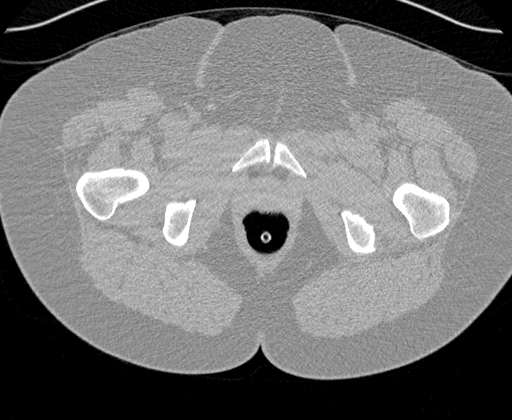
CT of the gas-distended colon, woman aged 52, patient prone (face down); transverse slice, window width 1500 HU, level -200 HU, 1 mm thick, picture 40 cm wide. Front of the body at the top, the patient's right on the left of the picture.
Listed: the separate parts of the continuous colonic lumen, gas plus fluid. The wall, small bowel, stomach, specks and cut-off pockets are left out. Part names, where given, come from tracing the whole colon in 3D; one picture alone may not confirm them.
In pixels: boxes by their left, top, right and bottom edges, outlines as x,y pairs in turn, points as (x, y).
Height: about 16 cm below the iliac crests. One piece of colon lumen.
1. Rectum, near the midline: (l=243, t=212, r=288, b=252); 2.9 cm wide; gas-filled, no fluid.